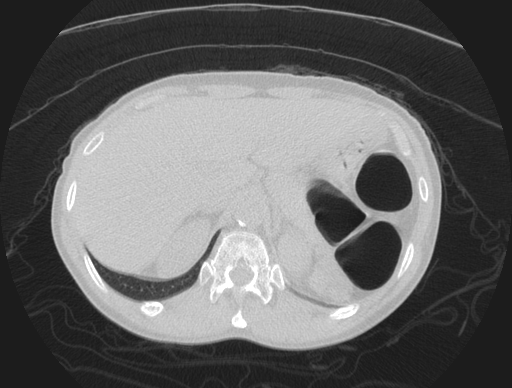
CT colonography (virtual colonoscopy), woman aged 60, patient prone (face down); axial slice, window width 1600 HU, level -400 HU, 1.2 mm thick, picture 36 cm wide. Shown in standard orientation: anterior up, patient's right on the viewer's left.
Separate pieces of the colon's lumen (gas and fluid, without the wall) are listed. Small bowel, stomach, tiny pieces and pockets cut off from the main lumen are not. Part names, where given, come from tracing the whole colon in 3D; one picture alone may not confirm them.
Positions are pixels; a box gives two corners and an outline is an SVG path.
Height: about 15 cm above the top of the iliac crests. Colon lumen: 3 pieces.
| Part | Side | Place | Width | Content |
| --- | --- | --- | --- | --- |
| colon | on the patient's left | outline M315 191L316 194H330L347 200L364 214V218L340 240H332L316 222L318 211L316 209L313 211L311 206L312 193L314 194Z | 2.6 cm | gas-filled, no fluid |
| colon | on the patient's left | x1=336 y1=222 x2=400 y2=289 | 3.5 cm | filled with gas |
| colon | on the patient's left | x1=356 y1=155 x2=411 y2=210 | 3.6 cm | filled with gas |